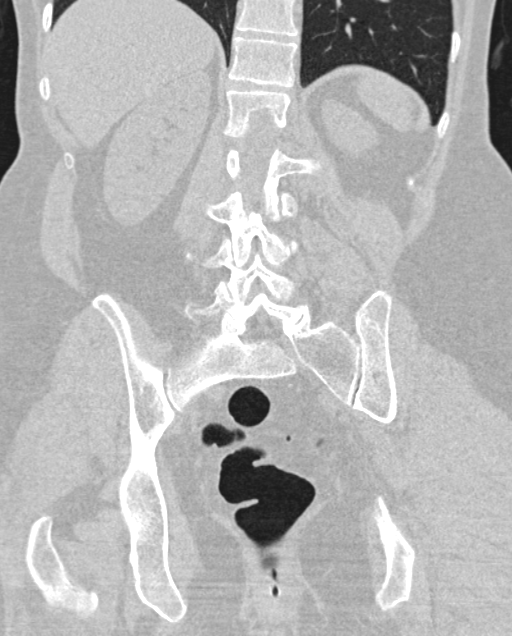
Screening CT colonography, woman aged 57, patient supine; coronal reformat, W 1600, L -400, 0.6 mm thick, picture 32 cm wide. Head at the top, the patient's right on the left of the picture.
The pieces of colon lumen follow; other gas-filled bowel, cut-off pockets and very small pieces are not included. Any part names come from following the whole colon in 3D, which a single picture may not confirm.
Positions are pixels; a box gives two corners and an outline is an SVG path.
The open lumen of the colon shows in 2 places.
Rectum, near the midline, at outline M242 449L260 452L251 462L253 467L273 466L307 481L313 488L311 501L292 524L264 544L251 538L236 520L239 509L257 504L259 499L230 502L219 488L224 459Z: 3.0 cm wide, filled with gas. Sigmoid colon, near the midline, at x1=229 y1=386 x2=268 y2=425: 2.3 cm wide, gas only.